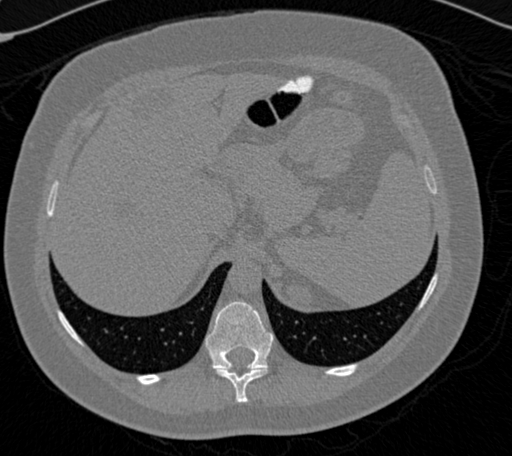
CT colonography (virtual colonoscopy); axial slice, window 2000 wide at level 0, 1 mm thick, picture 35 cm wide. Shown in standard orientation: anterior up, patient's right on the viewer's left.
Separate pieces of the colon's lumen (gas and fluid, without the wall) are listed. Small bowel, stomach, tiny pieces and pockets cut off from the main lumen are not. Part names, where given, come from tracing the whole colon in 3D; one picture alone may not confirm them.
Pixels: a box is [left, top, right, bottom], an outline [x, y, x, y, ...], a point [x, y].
The fluid lies against the front wall of the bowel, so the patient is prone.
The slice lies about 16 cm above the top of the iliac crests. Colon lumen: 2 pieces.
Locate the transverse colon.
Near the midline, [248, 101, 275, 126], 1.4 cm wide, gas only; on the patient's left, outline [299, 77, 307, 78, 307, 90, 300, 94, 300, 99, 293, 109, 281, 118, 279, 117, 271, 99, 276, 94, 276, 90, 278, 88, 283, 86, 286, 82, 295, 80], 1.7 cm wide, fluid fills about 45%, tagged bright, near 780 HU, up to 13 mm deep, fluid at [276, 77, 307, 95].
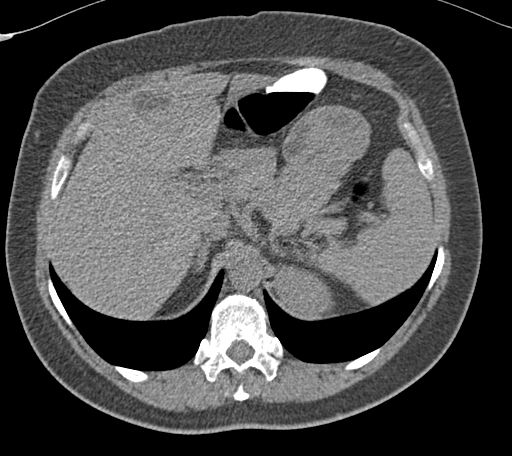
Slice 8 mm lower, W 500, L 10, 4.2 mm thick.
2 separate pieces of colon lumen.
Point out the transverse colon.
Near the midline, [226, 111, 241, 125], 0.8 cm wide, filled with gas; on the patient's left, outline [310, 68, 315, 70, 315, 91, 310, 93, 309, 100, 274, 130, 256, 131, 240, 108, 240, 102, 256, 94, 267, 98, 269, 94, 265, 93, 266, 90, 281, 78], 2.5 cm wide, fluid fills about 30%, tagged (790 HU), up to 19 mm deep, fluid at [265, 68, 315, 94].
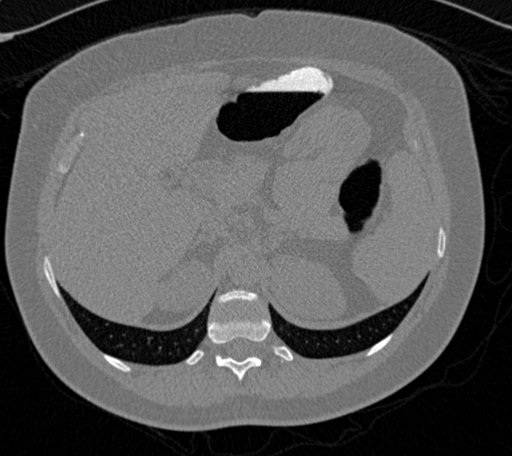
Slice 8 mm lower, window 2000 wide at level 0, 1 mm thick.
2 separate pieces of colon lumen.
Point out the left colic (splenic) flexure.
On the patient's left, outline [372, 161, 376, 162, 380, 171, 376, 201, 370, 209, 370, 214, 360, 220, 361, 228, 350, 230, 345, 218, 347, 213, 339, 200, 341, 187, 353, 171], 2.5 cm wide, filled with gas.
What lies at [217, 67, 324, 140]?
Transverse colon, 3.5 cm wide, about 30% fluid, tagged (780 HU), up to 19 mm deep, fluid at [244, 67, 324, 94].